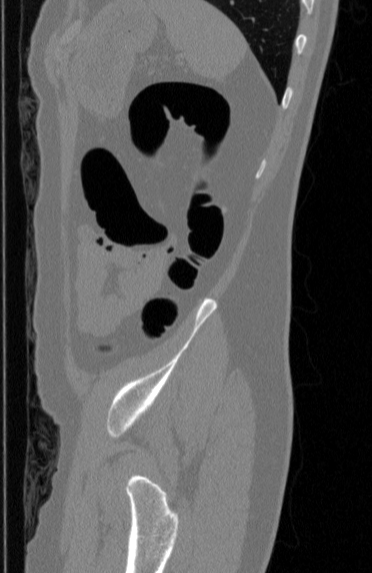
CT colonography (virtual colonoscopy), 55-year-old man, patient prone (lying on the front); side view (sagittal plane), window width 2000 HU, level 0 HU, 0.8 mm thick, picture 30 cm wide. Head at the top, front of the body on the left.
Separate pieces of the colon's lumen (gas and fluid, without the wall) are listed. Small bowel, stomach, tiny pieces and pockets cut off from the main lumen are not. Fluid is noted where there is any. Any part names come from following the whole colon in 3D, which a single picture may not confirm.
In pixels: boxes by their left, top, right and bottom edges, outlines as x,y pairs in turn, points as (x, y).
The plane lies 10 cm left of the midline. Colon lumen: 5 pieces.
1. Transverse colon: outline (95,149,110,153,116,160,140,208,165,228,163,239,126,245,113,241,99,225,97,212,90,207,82,182,83,159); 3.6 cm wide.
2. Splenic flexure running into the transverse colon: (l=129, t=83, r=228, b=153); 3.1 cm wide.
3. Sigmoid-descending junction: (l=142, t=299, r=176, b=335); 2.2 cm wide.
4. Descending colon: (l=169, t=259, r=196, b=287); 1.9 cm wide.
5. Descending colon: (l=188, t=195, r=222, b=257); 2.5 cm wide.